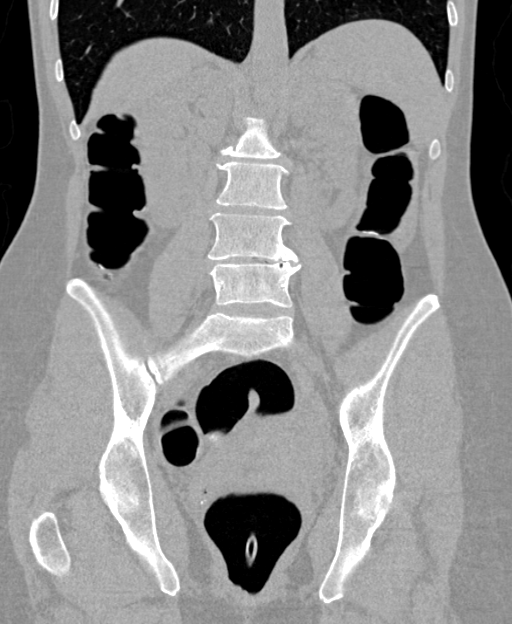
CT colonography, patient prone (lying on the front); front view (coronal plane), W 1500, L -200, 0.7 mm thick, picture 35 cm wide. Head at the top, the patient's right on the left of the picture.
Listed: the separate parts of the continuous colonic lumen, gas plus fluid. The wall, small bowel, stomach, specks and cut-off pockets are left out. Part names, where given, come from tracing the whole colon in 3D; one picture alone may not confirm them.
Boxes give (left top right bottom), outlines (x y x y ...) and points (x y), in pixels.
The open lumen of the colon shows in 8 places.
1. Hepatic flexure running into the ascending colon, on the patient's right: (87 115 147 268); 3.5 cm wide; no fluid.
2. Sigmoid colon, on the patient's right: (162 411 186 425); 0.7 cm wide; gas only.
3. Sigmoid colon, on the patient's right: (162 426 197 465); 2.3 cm wide; no fluid.
4. Sigmoid colon, near the midline: outline (256 361 272 363 285 373 292 388 291 408 277 412 258 411 260 396 251 387 246 395 246 410 228 431 225 427 217 427 204 433 196 412 201 391 226 369); 3.1 cm wide; gas-filled, no fluid.
5. Rectum, across the midline: outline (259 494 281 496 292 503 300 523 262 587 248 591 230 579 222 551 206 529 205 517 219 499) (less an island that is not lumen, at outline (251 531 254 532 257 537 258 552 252 566 248 568 246 566 244 557 244 547 246 539)); 3.2 cm wide; gas-filled, no fluid.
6. Descending colon near the sigmoid colon, on the patient's left: (344 236 403 322); 3.6 cm wide; no fluid.
7. Descending colon, on the patient's left: (357 156 412 233); 2.8 cm wide; gas-filled, no fluid.
8. Descending colon, on the patient's left: (360 96 407 152); 3.0 cm wide; no fluid.